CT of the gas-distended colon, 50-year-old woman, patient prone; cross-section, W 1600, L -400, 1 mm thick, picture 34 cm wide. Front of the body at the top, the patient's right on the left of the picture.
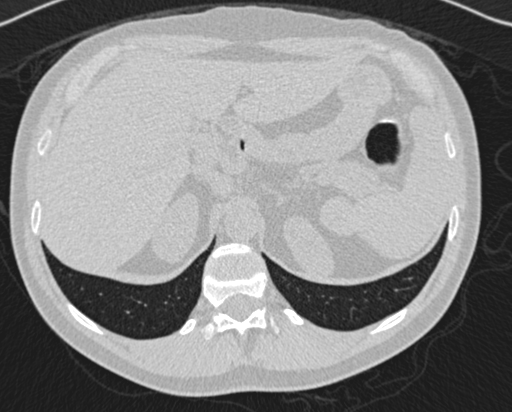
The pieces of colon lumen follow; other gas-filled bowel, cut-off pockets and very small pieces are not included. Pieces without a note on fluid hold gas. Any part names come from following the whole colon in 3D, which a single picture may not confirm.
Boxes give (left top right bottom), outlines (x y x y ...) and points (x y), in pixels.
Level: about 14 cm above the iliac crests. The open lumen of the colon shows in one place.
1. Splenic flexure, on the patient's left: (366 119 397 162); 2.0 cm wide; 5% of it is fluid, contrast-tagged, about 310 HU, up to 3 mm deep, fluid at (380 119 392 123).